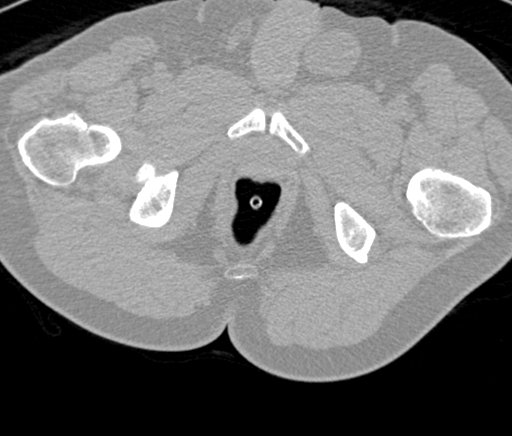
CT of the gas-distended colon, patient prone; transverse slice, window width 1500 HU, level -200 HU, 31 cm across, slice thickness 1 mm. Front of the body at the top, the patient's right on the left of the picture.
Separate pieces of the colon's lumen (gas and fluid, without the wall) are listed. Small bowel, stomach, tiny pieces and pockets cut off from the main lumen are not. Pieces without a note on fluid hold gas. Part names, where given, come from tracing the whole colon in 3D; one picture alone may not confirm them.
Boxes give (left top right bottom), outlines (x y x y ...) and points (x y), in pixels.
The slice lies about 16 cm below the top of the iliac crests. The open lumen of the colon shows in one place.
Rectum, near the midline, at outline (242 179 248 179 255 184 269 183 279 187 277 201 269 216 265 222 259 225 252 238 246 243 237 240 233 227 239 209 236 194 237 182): 2.2 cm wide.